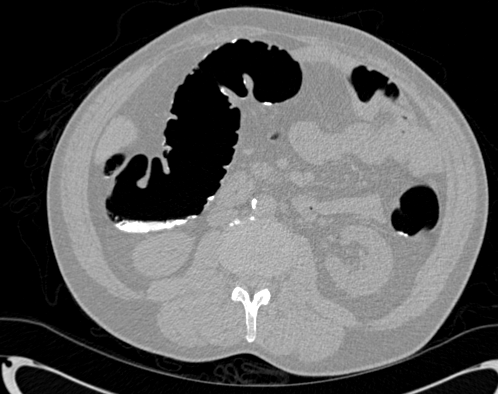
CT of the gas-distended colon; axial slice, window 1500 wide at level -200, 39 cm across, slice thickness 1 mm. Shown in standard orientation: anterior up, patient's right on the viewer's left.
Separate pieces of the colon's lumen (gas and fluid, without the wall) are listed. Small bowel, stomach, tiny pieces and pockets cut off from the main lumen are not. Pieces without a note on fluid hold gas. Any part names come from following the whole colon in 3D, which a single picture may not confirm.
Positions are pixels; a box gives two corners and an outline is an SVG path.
Patient supine (face up): fluid settles along the back wall.
The slice lies about 6 cm above the top of the iliac crests. The open lumen of the colon shows in 3 places.
| Part | Side | Place | Width | Content |
| --- | --- | --- | --- | --- |
| ascending colon near the hepatic flexure | on the patient's right | x1=105 y1=155 x2=123 y2=174 | 0.7 cm | gas |
| transverse colon running into the hepatic flexure | on the patient's right | outline M241 39L284 50L298 64L299 88L272 102L255 97L246 72L241 74L244 96L219 83L228 108L239 111L237 139L230 161L221 166L219 186L184 223L146 232L118 228L119 216L113 220L106 207L116 177L137 155L147 161L135 181L138 188L147 187L154 158L164 174L170 173L164 151L173 148L164 132L169 120L178 119L171 112L178 87L213 51Z | 4.8 cm | fluid fills about 5%, tagged bright, near 600 HU, up to 14 mm deep, fluid at x1=115 y1=215 x2=196 y2=232 |
| descending colon | on the patient's left | x1=392 y1=186 x2=438 y2=234 | 2.9 cm | gas |